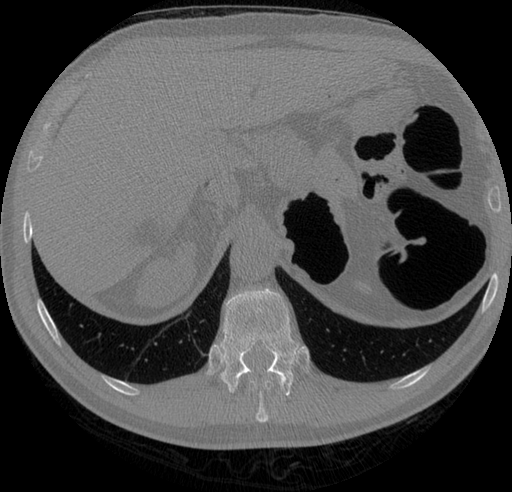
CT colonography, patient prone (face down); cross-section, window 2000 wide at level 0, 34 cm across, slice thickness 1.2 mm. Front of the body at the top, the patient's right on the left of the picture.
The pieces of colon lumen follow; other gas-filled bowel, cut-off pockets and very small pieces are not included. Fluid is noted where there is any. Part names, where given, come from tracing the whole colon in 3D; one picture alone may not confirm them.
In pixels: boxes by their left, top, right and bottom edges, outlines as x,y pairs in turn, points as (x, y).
The slice lies about 14 cm above the iliac crests. The open lumen of the colon shows in 3 places.
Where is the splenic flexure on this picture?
On the patient's left, (l=430, t=173, r=460, b=188), 0.9 cm wide.
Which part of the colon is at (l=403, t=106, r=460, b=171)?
Transverse colon near the splenic flexure, 3.5 cm wide.
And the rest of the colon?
Descending colon near the splenic flexure, on the patient's left, outline (399,189,436,202,466,220,469,227,476,227,484,239,484,259,473,277,448,299,424,309,398,299,380,275,384,255,399,254,398,265,408,258,408,245,422,246,427,242,424,235,407,239,400,232,395,221,404,209,393,212,388,205,390,196), 3.9 cm wide.